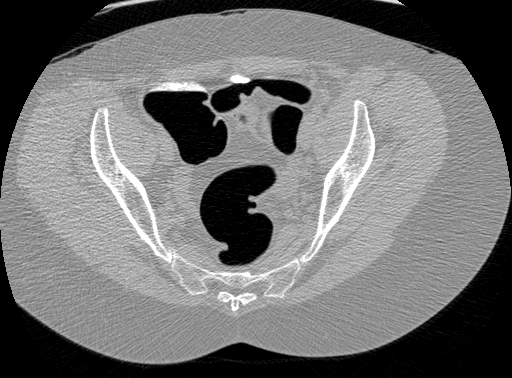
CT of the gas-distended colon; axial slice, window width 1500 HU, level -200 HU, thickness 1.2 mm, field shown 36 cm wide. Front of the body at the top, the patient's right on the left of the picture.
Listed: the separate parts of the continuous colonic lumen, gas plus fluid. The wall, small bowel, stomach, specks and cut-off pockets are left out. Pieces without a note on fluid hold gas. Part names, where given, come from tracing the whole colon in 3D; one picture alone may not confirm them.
Boxes give (left top right bottom), outlines (x y x y ...) and points (x y), in pixels.
The fluid lies against the anterior wall of the bowel, so the patient is prone (lying on the front).
The slice lies about 9 cm below the iliac crests. Colon lumen: 4 pieces.
Cecum, on the patient's right, at outline (164 83 192 83 205 89 206 98 201 104 214 115 211 125 215 127 220 120 226 130 225 144 218 154 198 163 183 159 175 139 144 105 149 90): 3.2 cm wide, 10% of it is fluid, tagged (510 HU), up to 8 mm deep, fluid at (149 83 205 93). Sigmoid colon near the rectum, near the midline, at (200 166 274 264): 3.2 cm wide. Sigmoid colon, across the midline, at outline (235 75 248 78 250 82 253 80 289 81 303 86 307 89 309 95 306 101 300 103 278 94 274 95 260 85 255 85 249 94 243 91 238 92 239 102 235 106 219 111 212 105 213 94 230 87 232 85 231 77): 1.5 cm wide, about 10% fluid, tagged bright, near 1960 HU, up to 8 mm deep, fluid at (231 75 249 85). Sigmoid colon, near the midline, at (272 106 301 153): 1.8 cm wide.
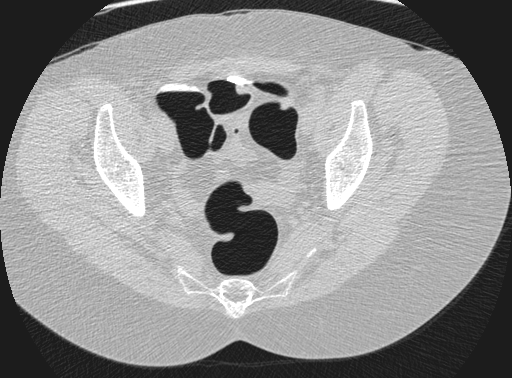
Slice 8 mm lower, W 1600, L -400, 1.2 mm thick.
Colon lumen: 5 pieces.
Cecum, on the patient's right, at outline (168 84 192 86 199 90 203 100 196 104 194 109 196 111 204 108 213 122 207 139 209 146 212 145 216 129 221 126 225 138 219 148 213 150 208 146 200 156 186 155 175 120 160 107 156 98 159 89): 2.4 cm wide, about 10% fluid, tagged (460 HU), up to 7 mm deep, fluid at (158 84 199 93). Upper rectum or lowest sigmoid colon, near the midline, at (205 182 277 274): 2.9 cm wide. Sigmoid colon, on the patient's right, at (208 76 249 113): 1.7 cm wide, fluid fills about 15%, contrast-tagged, about 1760 HU, up to 11 mm deep, fluid at (226 76 247 91). Sigmoid colon, near the midline, at (249 103 297 158): 2.8 cm wide. Sigmoid colon, near the midline, at (254 83 285 95): 0.7 cm wide.
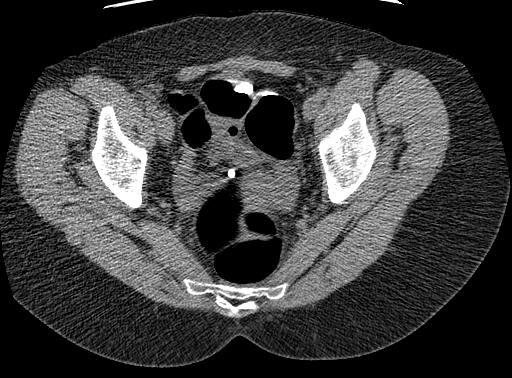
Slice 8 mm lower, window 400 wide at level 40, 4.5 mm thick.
Colon lumen: 6 pieces.
Cecum, on the patient's right, at (184 112 207 143): 1.5 cm wide. Rectum at (201 208 229 243): 1.7 cm wide. Sigmoid colon, on the patient's right, at (202 78 249 114): 1.9 cm wide, 10% of it is fluid, tagged bright, near 2070 HU, up to 8 mm deep, fluid at (235 84 249 94). Upper rectum or lowest sigmoid colon, near the midline, at (218 242 277 281): 2.6 cm wide. Sigmoid colon, near the midline, at (246 91 292 157): 3.1 cm wide, under 5% fluid, contrast-tagged, about 320 HU, up to 4 mm deep, fluid at (263 91 277 96). Upper rectum or lowest sigmoid colon, near the midline, at (253 216 270 229): 0.7 cm wide.